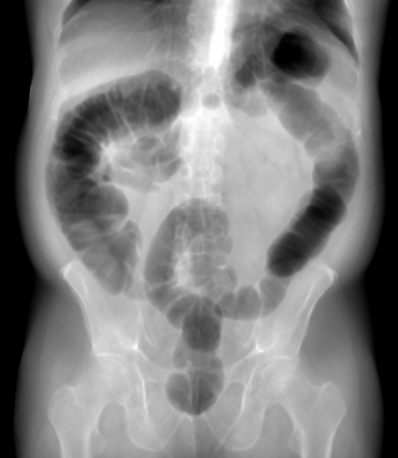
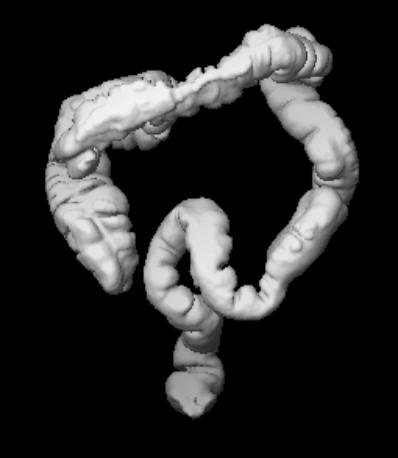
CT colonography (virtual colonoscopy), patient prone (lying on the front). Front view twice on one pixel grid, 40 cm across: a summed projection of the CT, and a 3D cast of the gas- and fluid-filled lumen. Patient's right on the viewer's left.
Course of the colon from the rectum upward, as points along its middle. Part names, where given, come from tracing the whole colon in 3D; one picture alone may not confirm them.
Boxes give (left top right bottom), outlines (x y x y ...) and points (x y), in pixels.
Rectum: (188 409) -> (200 372) -> (206 342) -> (202 335).
Rectosigmoid region: (202 335) -> (208 318) -> (180 312).
Sigmoid colon: (180 312) -> (158 279) -> (167 247) -> (191 217) -> (212 233) -> (208 270) -> (226 302) -> (263 303) -> (281 270) -> (307 239) -> (327 208) -> (319 208).
Junction of the sigmoid and descending colon: (319 208) -> (307 244) -> (284 261) -> (287 252).
Descending colon: (287 252) -> (315 225) -> (336 195) -> (340 169) -> (333 138) -> (303 120) -> (286 97) -> (287 74).
Left colic (splenic) flexure: (287 74) -> (306 56) -> (293 57) -> (282 50).
Transverse colon: (282 50) -> (251 61) -> (221 86) -> (185 98) -> (151 109) -> (113 121) -> (80 141) -> (71 147) -> (77 129).
Right colic (hepatic) flexure: (77 129) -> (104 102) -> (141 91) -> (157 97).
Ascending colon: (157 97) -> (148 118) -> (109 120) -> (80 140) -> (73 177) -> (75 195).
Cecum-ascending junction: (75 195) -> (90 218).
Cecum: (90 218) -> (102 250) -> (109 256).
Length along the centre, lowest rectum to cecum: 176 cm. Lumen volume: 2,290 mL gas, 90 mL fluid. Most fluid lies in the cecum (30 mL). The lumen is widest in the cecum (4.4 cm). Above the iliac crests, the splenic flexure rises 20 cm and the hepatic flexure 15 cm. A sigmoid loop reaches 5 cm above the iliac crests.